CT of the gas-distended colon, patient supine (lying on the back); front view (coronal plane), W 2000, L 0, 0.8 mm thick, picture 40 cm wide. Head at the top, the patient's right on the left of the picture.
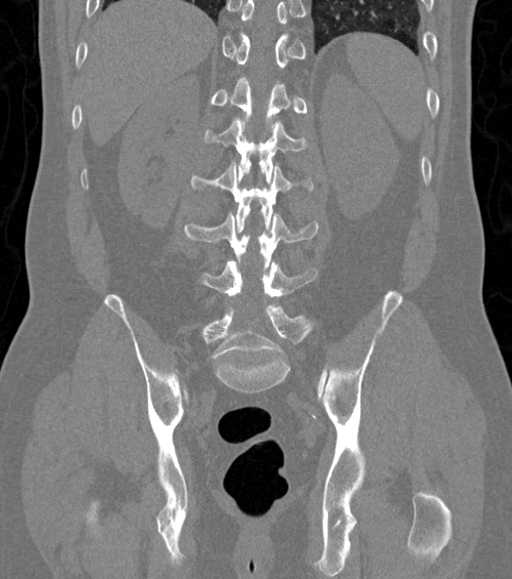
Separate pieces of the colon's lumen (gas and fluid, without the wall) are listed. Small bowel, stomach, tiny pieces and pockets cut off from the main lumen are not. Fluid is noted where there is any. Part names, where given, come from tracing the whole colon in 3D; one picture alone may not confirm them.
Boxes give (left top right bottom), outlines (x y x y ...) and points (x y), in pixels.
The open lumen of the colon shows in 2 places.
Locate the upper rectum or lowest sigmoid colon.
Near the midline, (219 408 269 442), 2.5 cm wide.
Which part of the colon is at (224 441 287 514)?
Rectum, 4.0 cm wide.